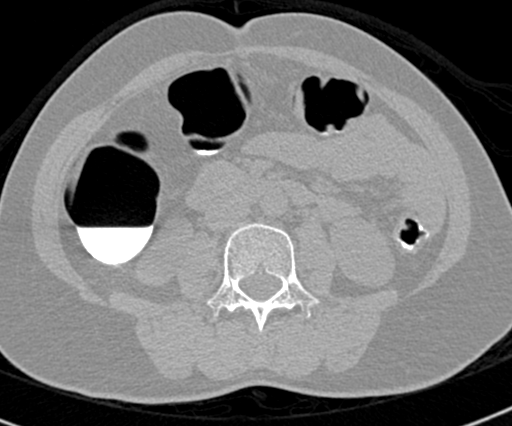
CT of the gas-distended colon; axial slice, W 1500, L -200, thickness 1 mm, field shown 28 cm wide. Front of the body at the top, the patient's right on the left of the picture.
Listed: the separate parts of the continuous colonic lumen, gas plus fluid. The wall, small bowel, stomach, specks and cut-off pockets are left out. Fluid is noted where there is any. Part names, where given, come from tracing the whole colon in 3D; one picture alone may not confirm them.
Pixels: a box is [left, top, right, bottom], an outline [x, y, x, y, ...], a point [x, y].
Position: supine (lying on the back), as the fluid layers on the back side.
The slice lies about 4 cm above the top of the iliac crests. Colon lumen: 6 pieces.
1. Cecum-ascending junction, on the patient's right: [65, 147, 158, 263]; 4.5 cm wide; 30% of it is fluid, tagged (1170 HU), up to 22 mm deep, fluid at [78, 224, 151, 263].
2. Cecum-ascending junction, on the patient's right: [119, 133, 145, 149]; 0.8 cm wide.
3. Transverse colon, on the patient's right: [169, 68, 244, 137]; 3.1 cm wide.
4. Transverse colon, on the patient's right: [191, 141, 220, 154]; 0.7 cm wide; fluid fills about 40%, contrast-tagged, about 1090 HU, up to 3 mm deep, fluid at [196, 149, 217, 154].
5. Transverse colon, on the patient's left: [302, 77, 363, 130]; 2.1 cm wide.
6. Descending colon, on the patient's left: [401, 220, 418, 243]; 0.7 cm wide; gas-filled; some tagged residue lies along the wall.